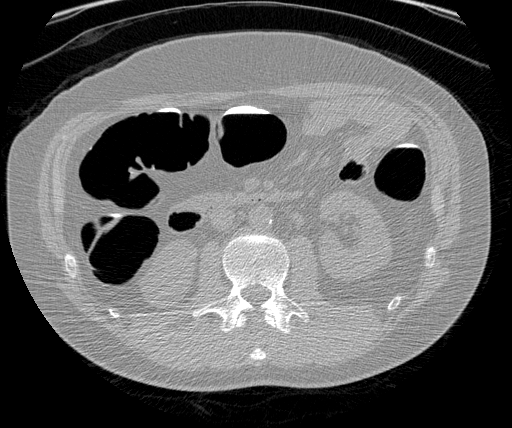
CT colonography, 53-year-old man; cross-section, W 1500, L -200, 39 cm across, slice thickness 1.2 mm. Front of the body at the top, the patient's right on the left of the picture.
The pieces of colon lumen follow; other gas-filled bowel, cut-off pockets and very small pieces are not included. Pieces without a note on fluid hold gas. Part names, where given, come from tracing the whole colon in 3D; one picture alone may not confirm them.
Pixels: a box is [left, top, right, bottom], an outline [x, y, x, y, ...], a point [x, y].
Position: prone, as the fluid layers on the anterior side.
Height: about 9 cm above the iliac crests. The open lumen of the colon shows in 5 places.
1. Colonic loop, on the patient's right: outline [163, 108, 179, 110, 180, 128, 183, 114, 191, 121, 196, 115, 208, 121, 208, 146, 202, 156, 193, 164, 188, 160, 184, 169, 170, 171, 156, 168, 153, 163, 148, 167, 136, 155, 134, 161, 141, 168, 128, 166, 128, 180, 143, 173, 158, 188, 141, 207, 120, 206, 110, 198, 100, 199, 87, 192, 79, 175, 80, 166, 102, 134, 120, 121]; 3.8 cm wide; under 5% fluid, tagged (1000 HU), up to 5 mm deep, fluid at [157, 108, 179, 114].
2. Colonic loop, on the patient's right: [82, 223, 94, 250]; 0.9 cm wide.
3. Colonic loop, on the patient's right: [90, 216, 158, 283]; 3.6 cm wide.
4. Colonic loop, near the midline: [220, 106, 286, 166]; 4.1 cm wide; fluid fills about 10%, contrast-tagged, about 1440 HU, up to 8 mm deep, fluid at [225, 106, 269, 115].
5. Colonic loop, on the patient's left: [374, 144, 424, 200]; 3.5 cm wide; about 5% fluid, tagged (740 HU), up to 4 mm deep, fluid at [396, 144, 417, 148].